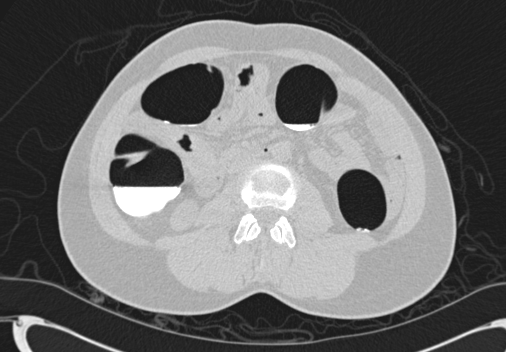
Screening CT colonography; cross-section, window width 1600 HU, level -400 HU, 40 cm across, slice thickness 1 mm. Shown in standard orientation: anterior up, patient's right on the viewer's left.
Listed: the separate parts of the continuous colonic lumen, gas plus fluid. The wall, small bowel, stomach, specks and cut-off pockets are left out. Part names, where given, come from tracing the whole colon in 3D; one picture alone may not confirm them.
Boxes give (left top right bottom), outlines (x y x y ...) and points (x y), in pixels.
Position: supine, as the fluid layers on the posterior side.
The slice lies about 4 cm above the top of the iliac crests. Colon lumen: 4 pieces.
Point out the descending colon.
On the patient's left, (338 170 385 229), 3.6 cm wide, gas-filled, no fluid.
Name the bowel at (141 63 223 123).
Transverse colon, 4.4 cm wide, gas-filled, no fluid.
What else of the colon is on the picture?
Ascending colon, on the patient's right, (110 135 182 216), 4.1 cm wide, fluid fills about 40%, contrast-tagged, about 840 HU, up to 25 mm deep, fluid at (114 185 179 216).
Transverse colon, on the patient's left, (276 65 336 130), 3.7 cm wide, fluid fills about 5%, tagged bright, near 1070 HU, up to 6 mm deep, fluid at (285 123 312 130).